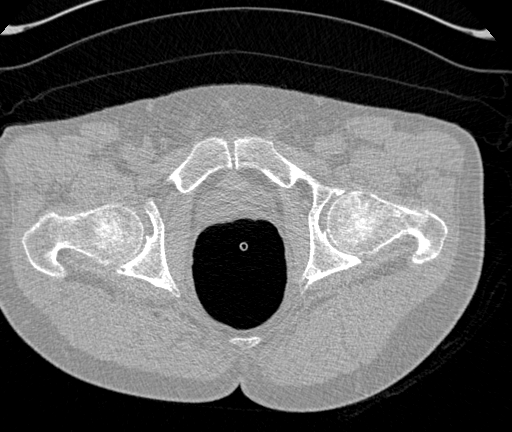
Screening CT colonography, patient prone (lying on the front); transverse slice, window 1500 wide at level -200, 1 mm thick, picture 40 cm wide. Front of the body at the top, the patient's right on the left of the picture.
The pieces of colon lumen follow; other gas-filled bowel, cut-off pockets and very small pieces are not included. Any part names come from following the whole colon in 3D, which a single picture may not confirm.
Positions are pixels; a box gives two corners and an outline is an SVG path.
The slice lies about 17 cm below the iliac crests. One piece of colon lumen.
1. Rectum, across the midline: x1=192 y1=219 x2=286 y2=328; 7.2 cm wide; no fluid.
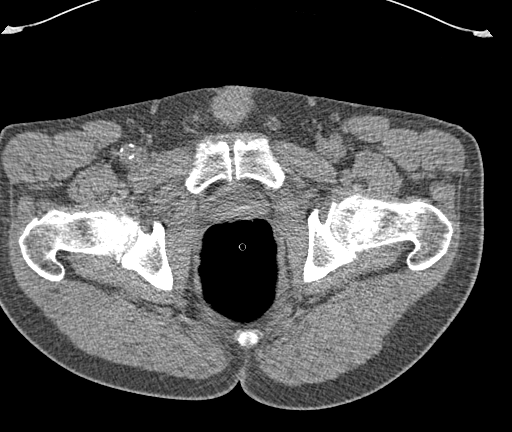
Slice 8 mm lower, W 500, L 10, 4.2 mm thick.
Colon lumen: one piece.
1. Rectum, near the midline: x1=200 y1=221 x2=274 y2=320; 5.5 cm wide; gas only.
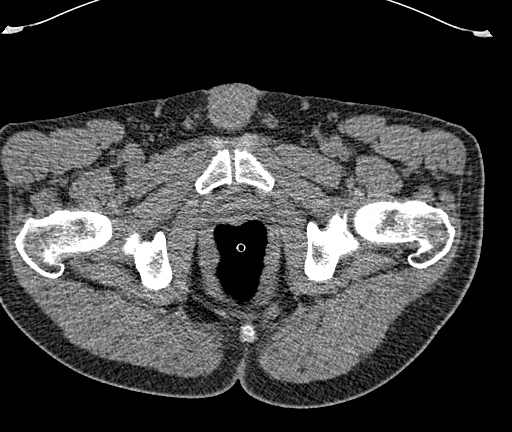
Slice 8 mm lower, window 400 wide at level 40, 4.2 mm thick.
Colon lumen: one piece.
1. Rectum, near the midline: outline M246 223L259 224L264 230L265 241L262 243L260 265L252 282V288L250 292L244 294L238 293L235 288L237 287L224 277L225 256L216 232L220 226L240 230Z; 3.0 cm wide; gas-filled, no fluid.